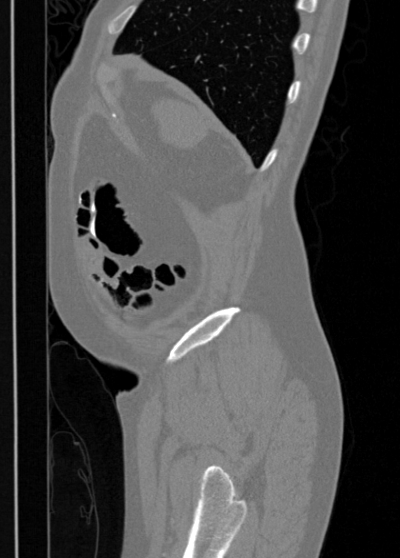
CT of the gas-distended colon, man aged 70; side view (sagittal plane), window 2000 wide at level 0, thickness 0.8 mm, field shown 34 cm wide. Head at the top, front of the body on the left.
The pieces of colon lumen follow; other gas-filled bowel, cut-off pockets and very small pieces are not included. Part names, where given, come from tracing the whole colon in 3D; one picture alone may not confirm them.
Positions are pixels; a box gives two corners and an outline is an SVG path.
The fluid lies against the anterior wall of the bowel, so the patient is prone (face down).
The plane lies 13 cm right of the midline. The open lumen of the colon shows in 5 places.
Transverse colon at x1=77 y1=209 x2=89 y2=226: 1.0 cm wide, filled with gas. Transverse colon at x1=82 y1=191 x2=88 y2=206: 0.6 cm wide, no fluid. Transverse colon at outline M107 184L114 189L113 195L118 202L114 207L122 210L123 221L140 241L132 254L112 251L91 232V206L95 203L97 190Z: 2.7 cm wide, 5% of it is fluid, tagged bright, near 840 HU, up to 6 mm deep, fluid at x1=90 y1=206 x2=96 y2=235. Cecum at x1=137 y1=294 x2=150 y2=305: 0.8 cm wide, gas only. Upper cecum or lowest ascending colon at x1=156 y1=264 x2=173 y2=285: 1.2 cm wide, gas only.